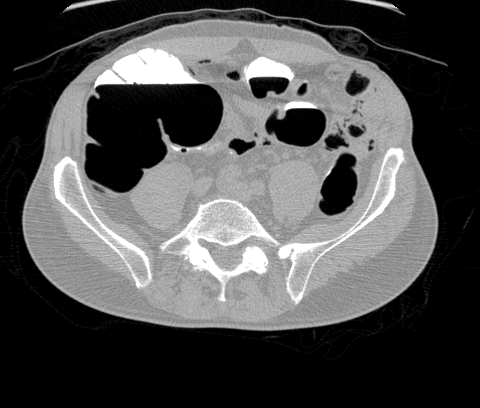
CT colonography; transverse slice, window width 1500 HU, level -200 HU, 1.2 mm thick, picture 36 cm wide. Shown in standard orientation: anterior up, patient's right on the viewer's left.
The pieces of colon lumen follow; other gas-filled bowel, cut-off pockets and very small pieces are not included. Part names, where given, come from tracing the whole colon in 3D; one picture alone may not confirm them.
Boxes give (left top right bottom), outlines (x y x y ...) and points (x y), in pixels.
Patient prone (face down): fluid settles along the front wall.
The slice lies about 4 cm below the top of the iliac crests. 4 separate pieces of colon lumen.
1. Ascending colon near the cecum, on the patient's right: (85 51 222 191); 5.2 cm wide; fluid fills about 20%, tagged (1070 HU), up to 27 mm deep, fluid at (95 51 202 87).
2. Sigmoid colon, on the patient's left: (247 63 290 97); 2.0 cm wide; fluid fills about 55%, contrast-tagged, about 1060 HU, up to 13 mm deep, fluid at (247 63 290 80).
3. Sigmoid colon, on the patient's left: (266 102 324 145); 3.0 cm wide; 10% of it is fluid, contrast-tagged, about 1090 HU, up to 7 mm deep, fluid at (285 102 317 110).
4. Junction of the sigmoid and descending colon, on the patient's left: (320 154 356 214); 2.3 cm wide; gas-filled, no fluid.